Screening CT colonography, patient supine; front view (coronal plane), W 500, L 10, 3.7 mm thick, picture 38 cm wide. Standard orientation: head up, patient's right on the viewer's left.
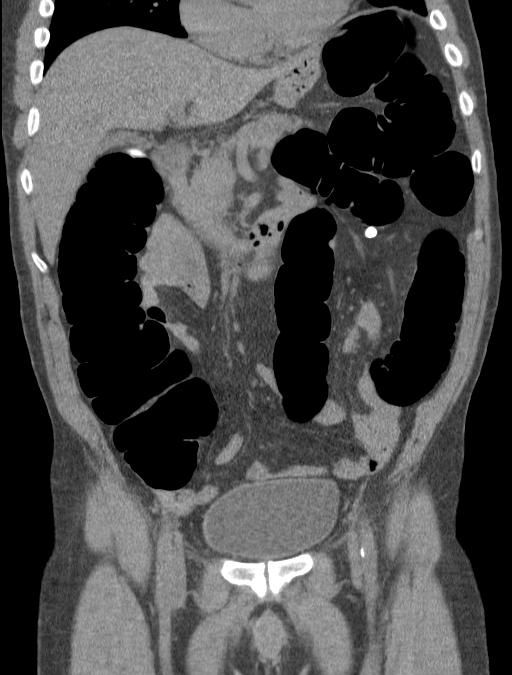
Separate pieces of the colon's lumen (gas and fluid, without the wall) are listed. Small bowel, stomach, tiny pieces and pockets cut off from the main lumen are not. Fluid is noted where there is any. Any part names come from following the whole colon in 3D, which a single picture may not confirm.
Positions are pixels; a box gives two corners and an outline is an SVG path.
Colon lumen: 8 pieces.
1. Ascending colon near the right colic (hepatic) flexure, on the patient's right: outline M112 155L146 160L160 184L158 200L149 196L151 220L130 223L144 231L141 247L122 249L134 258V274L122 282H133L140 293L138 303L128 307L143 312L137 332L154 322L167 338L166 351L148 370L175 352L189 368L117 422L102 419L94 407L105 393L89 395L82 387L79 368L91 361H80L73 352L76 324L68 319L60 277L68 216L83 186L93 184L91 172Z; 4.9 cm wide.
2. Cecum near the ascending colon, on the patient's right: outline M192 380L206 386L216 410L214 422L206 433L179 438L183 444L196 445L194 465L182 485L154 486L126 459L131 449H120L115 433L179 385Z; 4.0 cm wide.
3. Sigmoid colon, on the patient's left: outline M302 130L323 137L327 155L338 161L339 172L346 167L375 179L377 186L394 183L402 202L395 218L369 222L353 211L362 203L352 197L346 206H340L330 199L336 190L335 182L327 194L319 190L323 170L313 191L310 185L279 171L273 162L278 145Z; 3.4 cm wide.
4. Sigmoid colon, on the patient's left: x1=275 y1=211 x2=334 y2=418; 3.8 cm wide.
5. Splenic flexure, on the patient's left: x1=324 y1=13 x2=403 y2=94; 3.9 cm wide.
6. Transverse colon, on the patient's left: outline M408 58L420 67V77L432 79L446 99L450 114L444 120L453 125L449 143L438 152L430 149V157L396 176L383 172L384 158L379 170L376 169L375 154L369 157V168L349 163L331 148L328 137L335 118L345 110H364L373 116L374 127L383 135L386 133L379 117L393 125L394 119L386 109H402L411 101L400 100V95L382 97L377 88Z; 3.7 cm wide.
7. Descending colon near the sigmoid colon, on the patient's left: outline M439 234L454 242L453 251L460 254L462 263L458 316L452 323L451 343L443 348L448 352L447 361L431 387L414 401L392 402L382 395L373 369L377 364L376 370L383 369L386 374L391 370L387 356L394 358L393 346L403 340L406 303L420 268L421 254L429 239Z; 3.9 cm wide.
8. Descending colon, on the patient's left: x1=412 y1=153 x2=471 y2=213; 3.8 cm wide.